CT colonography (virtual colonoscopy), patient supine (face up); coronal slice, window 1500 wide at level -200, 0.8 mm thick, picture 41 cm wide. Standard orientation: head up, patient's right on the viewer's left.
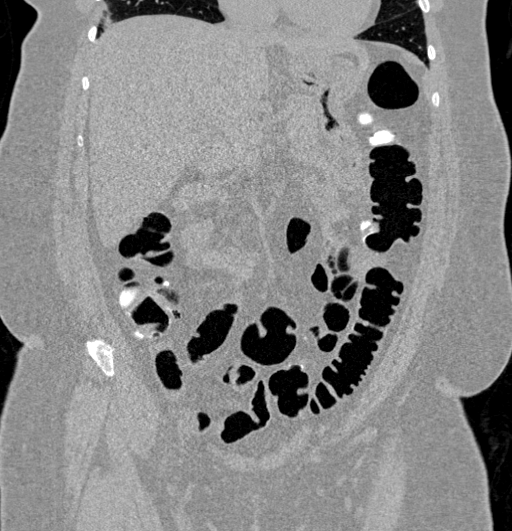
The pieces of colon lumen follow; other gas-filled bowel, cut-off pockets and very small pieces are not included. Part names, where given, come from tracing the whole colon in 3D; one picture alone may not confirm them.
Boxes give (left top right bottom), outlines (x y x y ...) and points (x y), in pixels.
The open lumen of the colon shows in 13 places.
| Part | Side | Place | Width | Content |
| --- | --- | --- | --- | --- |
| colonic loop | on the patient's right | outline (150 212 157 215 160 212 165 212 168 216 171 222 171 228 159 233 163 237 158 243 161 245 166 243 169 246 162 250 150 249 144 254 139 251 132 256 122 255 119 250 120 243 125 237 135 235 143 227 144 218 147 218) | 1.8 cm | almost all gas |
| colonic loop | on the patient's right | (120 268 132 279) | 0.8 cm | gas only |
| colonic loop | on the patient's right | outline (125 291 131 292 131 298 128 301 131 306 130 310 136 311 140 304 149 297 164 313 170 306 174 306 176 308 175 309 180 312 181 317 176 318 174 314 167 314 167 323 164 324 164 327 161 330 158 329 162 323 159 321 137 322 132 314 127 314 123 309 121 294) | 1.7 cm | fluid fills about 20%, tagged bright, near 710 HU, fluid at (121 291 135 314) |
| colonic loop | on the patient's right | (147 252 172 265) | 0.8 cm | filled with gas |
| colonic loop | near the midline | outline (270 308 281 310 294 323 294 327 290 323 287 324 284 331 287 335 293 335 295 342 283 360 263 364 245 354 241 343 244 332 251 325 255 325 259 338 263 338 267 334 268 330 261 319 263 313) | 2.4 cm | gas-filled, no fluid |
| colonic loop | on the patient's left | (269 366 307 416) | 2.1 cm | filled with gas |
| colonic loop | on the patient's left | outline (320 383 325 387 328 393 334 399 334 403 326 408 323 407 319 398 316 395 317 386) | 1.0 cm | gas-filled, no fluid |
| colonic loop | on the patient's left | outline (357 323 381 332 381 337 371 341 376 345 376 349 370 351 372 357 366 368 363 369 364 374 359 375 360 380 357 381 357 385 350 383 351 392 348 394 344 392 340 397 334 387 323 377 323 371 328 367 338 373 338 369 332 362 334 360 338 363 342 362 339 356 340 351 345 343 352 342 349 335 362 335 355 329) | 2.3 cm | no fluid |
| colonic loop | on the patient's left | (358 113 372 123) | 0.9 cm | fluid-filled, almost no gas, contrast-tagged, about 710 HU |
| colonic loop | on the patient's left | outline (378 267 385 269 394 280 402 285 399 293 396 289 392 289 390 292 392 296 398 298 398 302 390 304 393 311 387 315 389 320 383 325 365 319 359 314 362 307 361 298 364 288 375 289 378 286 366 281 366 275 369 270) | 2.4 cm | gas-filled, no fluid |
| colonic loop | on the patient's left | (363 145 421 252) | 3.1 cm | gas-filled; some tagged residue lies along the wall |
| colonic loop | on the patient's left | (368 62 417 108) | 3.3 cm | no fluid |
| colonic loop | on the patient's left | (369 130 394 144) | 1.1 cm | fluid-filled, almost no gas, tagged bright, near 830 HU |